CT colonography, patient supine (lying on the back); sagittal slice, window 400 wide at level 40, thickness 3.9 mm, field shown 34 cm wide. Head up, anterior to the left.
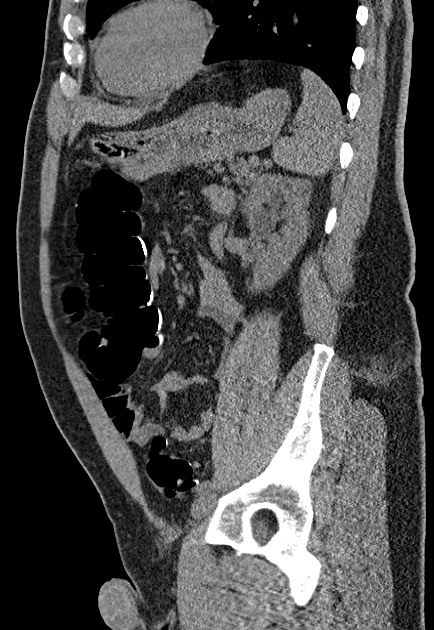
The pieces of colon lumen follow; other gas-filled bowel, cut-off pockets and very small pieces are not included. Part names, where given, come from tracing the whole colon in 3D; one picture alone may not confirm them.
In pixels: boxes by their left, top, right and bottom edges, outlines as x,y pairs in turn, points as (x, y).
The plane lies 7 cm left of the midline. 5 separate pieces of colon lumen.
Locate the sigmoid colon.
Outline (160,457,166,457,170,461,183,461,190,468,190,472,182,475,177,474,175,476,175,484,172,487,165,484,159,484,150,475,148,471,148,465,151,461), 1.9 cm wide, no fluid; (l=152, t=437, r=164, b=450), 0.9 cm wide, filled with gas.
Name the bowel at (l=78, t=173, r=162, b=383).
Transverse colon, 3.2 cm wide, under 5% fluid, contrast-tagged, about 690 HU, fluid at (l=155, t=312, r=161, b=332).
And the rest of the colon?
Transverse colon, (l=68, t=293, r=79, b=308), 0.8 cm wide, gas-filled, no fluid.
Transverse colon, outline (88,335,93,335,97,339,97,341,83,358,80,353,81,343,83,339), 1.1 cm wide, gas-filled, no fluid.